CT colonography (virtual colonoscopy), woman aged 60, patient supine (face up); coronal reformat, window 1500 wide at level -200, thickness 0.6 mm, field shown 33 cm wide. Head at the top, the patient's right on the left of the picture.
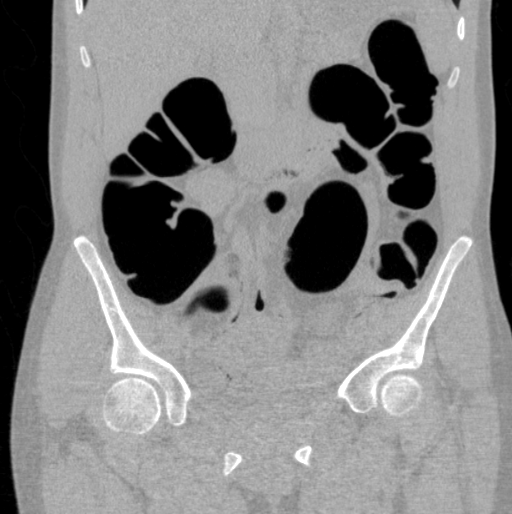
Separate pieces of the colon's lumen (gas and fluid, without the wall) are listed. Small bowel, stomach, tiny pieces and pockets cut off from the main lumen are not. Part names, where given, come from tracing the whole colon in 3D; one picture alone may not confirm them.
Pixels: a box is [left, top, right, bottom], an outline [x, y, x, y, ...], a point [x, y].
The open lumen of the colon shows in 11 places.
Ascending colon near the cecum, on the patient's right, at [103, 181, 214, 302]: 4.1 cm wide, filled with gas. Ascending colon near the hepatic flexure, on the patient's right, at [111, 155, 142, 174]: 1.1 cm wide, gas-filled, no fluid. Hepatic flexure running into the ascending colon, on the patient's right, at outline [155, 114, 161, 116, 167, 128, 191, 157, 192, 164, 180, 174, 162, 176, 154, 174, 129, 151, 132, 141, 141, 133, 147, 133, 154, 140, 162, 141, 147, 126]: 2.3 cm wide, gas-filled, no fluid. Hepatic flexure, on the patient's right, at outline [191, 79, 212, 82, 222, 96, 229, 130, 235, 135, 232, 149, 224, 159, 213, 161, 212, 156, 199, 155, 163, 109, 169, 92]: 3.5 cm wide, gas-filled, no fluid. Cecum, on the patient's right, at [202, 292, 225, 310]: 1.1 cm wide, gas-filled, no fluid. Sigmoid colon, on the patient's left, at [286, 182, 366, 291]: 4.4 cm wide, gas-filled, no fluid. Sigmoid colon, on the patient's left, at outline [336, 65, 355, 67, 370, 77, 385, 97, 388, 108, 383, 118, 392, 116, 394, 127, 378, 144, 371, 147, 361, 144, 343, 121, 326, 120, 312, 108, 310, 90, 315, 76]: 3.6 cm wide, no fluid. Descending colon running into the splenic flexure, on the patient's left, at outline [390, 20, 413, 32, 427, 71, 437, 81, 435, 93, 429, 96, 430, 116, 420, 125, 401, 121, 398, 110, 406, 106, 393, 101, 394, 90, 377, 74, 370, 56, 369, 40, 373, 31]: 3.1 cm wide, gas-filled, no fluid. Sigmoid colon, on the patient's left, at [379, 132, 434, 209]: 2.3 cm wide, gas only. Sigmoid-descending junction, on the patient's left, at outline [393, 243, 400, 248, 405, 260, 410, 264, 415, 274, 412, 281, 414, 285, 410, 287, 408, 287, 398, 277, 384, 278, 379, 275, 382, 268, 380, 248, 383, 245, 392, 245]: 1.6 cm wide, gas only. Sigmoid-descending junction, on the patient's left, at outline [417, 221, 423, 222, 430, 227, 434, 232, 436, 240, 434, 249, 423, 267, 423, 271, 420, 276, 418, 270, 418, 257, 404, 239, 406, 228, 411, 223]: 1.8 cm wide, filled with gas.